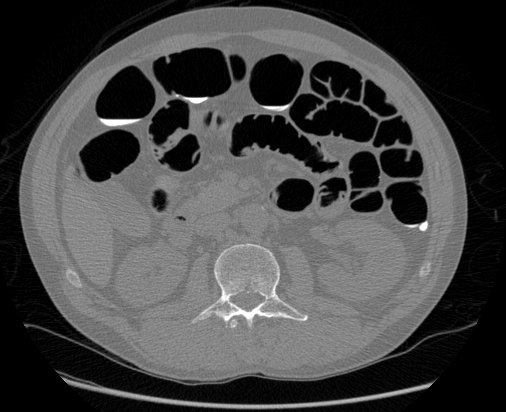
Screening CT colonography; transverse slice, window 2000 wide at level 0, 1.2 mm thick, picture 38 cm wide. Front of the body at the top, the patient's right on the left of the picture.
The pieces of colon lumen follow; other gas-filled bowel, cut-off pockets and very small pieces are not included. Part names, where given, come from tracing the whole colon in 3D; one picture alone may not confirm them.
Pixels: a box is [left, top, right, bottom], an outline [x, y, x, y, ...], a point [x, y].
Patient supine (lying on the back): fluid settles along the posterior wall.
The slice lies about 8 cm above the iliac crests. 6 separate pieces of colon lumen.
1. Right colic (hepatic) flexure, on the patient's right: [80, 130, 139, 181]; 2.9 cm wide; gas-filled, no fluid.
2. Transverse colon, on the patient's right: [96, 66, 154, 125]; 3.6 cm wide; about 10% fluid, tagged (1270 HU), up to 7 mm deep, fluid at [100, 117, 138, 125].
3. Transverse colon, on the patient's right: [154, 48, 230, 102]; 3.8 cm wide; 5% of it is fluid, tagged bright, near 1300 HU, up to 5 mm deep, fluid at [185, 96, 210, 102].
4. Transverse colon, near the midline: [230, 55, 244, 79]; 1.0 cm wide; filled with gas.
5. Transverse colon, near the midline: [250, 54, 302, 110]; 3.5 cm wide; 5% of it is fluid, contrast-tagged, about 840 HU, up to 5 mm deep, fluid at [262, 104, 287, 110].
6. Descending colon, on the patient's left: [386, 182, 427, 230]; 2.4 cm wide; fluid fills about 10%, contrast-tagged, about 1010 HU, up to 9 mm deep, fluid at [410, 219, 427, 230].